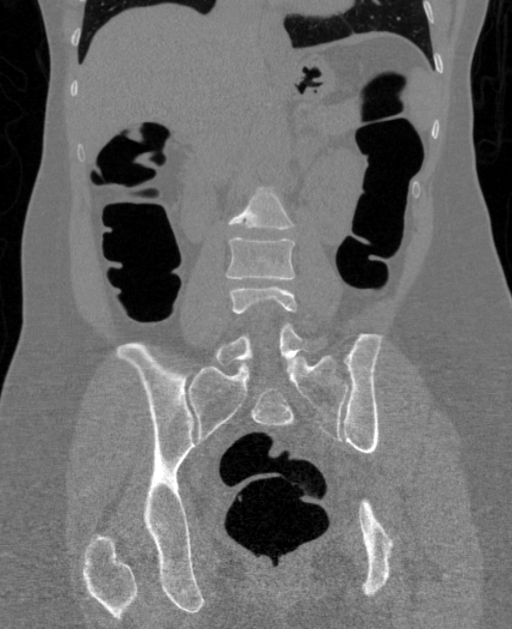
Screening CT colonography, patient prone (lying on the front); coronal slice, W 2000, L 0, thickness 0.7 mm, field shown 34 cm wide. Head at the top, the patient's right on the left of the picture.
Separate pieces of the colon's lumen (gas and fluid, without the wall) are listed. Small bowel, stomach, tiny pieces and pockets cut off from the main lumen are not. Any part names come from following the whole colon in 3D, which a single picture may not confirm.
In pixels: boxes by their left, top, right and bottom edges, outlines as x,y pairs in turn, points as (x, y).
5 separate pieces of colon lumen.
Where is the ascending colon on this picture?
On the patient's right, (l=103, t=204, r=179, b=320), 4.0 cm wide, filled with gas.
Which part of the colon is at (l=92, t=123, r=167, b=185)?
Hepatic flexure, 2.2 cm wide, no fluid.
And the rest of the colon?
Rectum near the sigmoid colon, near the midline, outline (250,434,268,437,268,458,276,459,286,453,288,461,306,461,319,472,324,483,323,494,318,495,317,491,312,493,307,481,289,482,302,490,298,497,301,502,323,510,327,526,292,550,279,551,275,565,269,555,255,554,226,529,230,508,236,500,243,500,240,492,250,483,287,479,281,472,260,471,231,485,224,481,220,472,223,455), 4.5 cm wide, filled with gas.
Descending colon near the left colic (splenic) flexure, on the patient's left, outline (397,119,407,121,416,133,422,158,407,182,398,246,387,257,367,255,368,260,385,265,384,282,378,287,356,287,345,281,337,265,338,250,347,237,366,246,372,243,353,231,369,167,369,155,361,150,356,135,360,128,372,123), 3.6 cm wide, gas only.
Descending colon running into the left colic (splenic) flexure, on the patient's left, (l=363, t=74, r=403, b=120), 2.0 cm wide, no fluid.